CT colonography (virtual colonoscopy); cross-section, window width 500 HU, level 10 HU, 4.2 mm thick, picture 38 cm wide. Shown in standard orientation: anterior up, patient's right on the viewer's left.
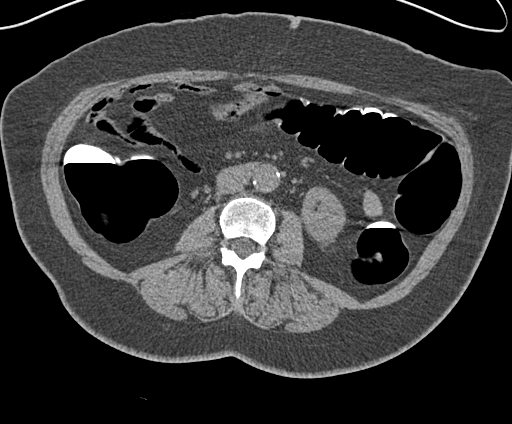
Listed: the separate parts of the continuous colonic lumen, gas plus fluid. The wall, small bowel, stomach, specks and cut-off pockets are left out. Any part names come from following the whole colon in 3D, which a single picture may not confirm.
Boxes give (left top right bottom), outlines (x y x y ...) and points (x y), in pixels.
The fluid lies against the front wall of the bowel, so the patient is prone.
Level: about 4 cm above the iliac crests. The open lumen of the colon shows in 4 places.
1. Ascending colon near the cecum, on the patient's right: outline (77 145 106 153 123 179 132 158 150 157 173 177 175 199 166 211 147 216 134 237 123 241 110 239 104 232 113 227 115 217 93 209 95 229 67 181 65 157); 3.9 cm wide; 10% of it is fluid, tagged bright, near 1090 HU, up to 16 mm deep, fluid at (65 145 113 165).
2. Transverse colon, on the patient's left: outline (298 102 305 109 309 105 331 108 332 119 338 115 342 118 355 108 375 108 440 139 406 171 395 174 393 169 386 176 379 172 368 175 365 169 354 172 345 166 346 154 340 161 331 161 319 152 320 142 315 146 304 144 299 140 300 129 291 132 284 127 286 119 281 115); 4.5 cm wide; a little fluid, tagged bright, near 520 HU, fluid at (355 108 395 120).
3. Descending colon, on the patient's left: outline (377 222 389 223 393 226 406 250 407 260 403 268 391 278 384 281 367 281 357 276 355 266 361 264 372 269 376 265 383 267 386 264 384 253 380 248 375 247 371 251 359 248 362 234 369 225); 2.0 cm wide; fluid fills about 10%, tagged (1030 HU), up to 6 mm deep, fluid at (368 222 393 229).
4. Transverse colon, on the patient's left: (396 145 460 232); 3.7 cm wide; gas only.